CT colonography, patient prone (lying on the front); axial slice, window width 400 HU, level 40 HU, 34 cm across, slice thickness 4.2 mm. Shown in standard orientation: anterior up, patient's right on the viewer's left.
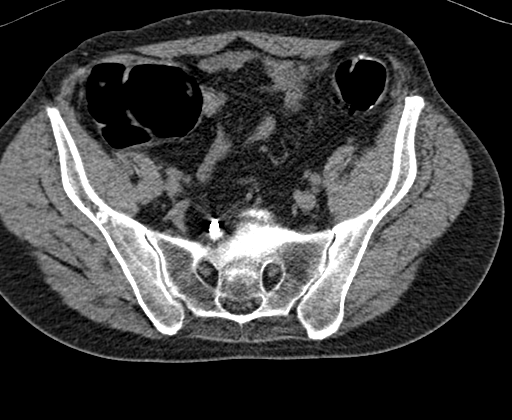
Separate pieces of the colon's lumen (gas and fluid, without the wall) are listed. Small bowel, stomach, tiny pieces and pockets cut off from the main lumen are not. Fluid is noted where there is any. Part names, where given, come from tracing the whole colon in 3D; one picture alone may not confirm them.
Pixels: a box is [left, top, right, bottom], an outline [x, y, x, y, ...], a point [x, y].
The slice lies about 7 cm below the top of the iliac crests. 2 separate pieces of colon lumen.
Cecum near the ascending colon, on the patient's right, at outline [101, 65, 121, 66, 120, 89, 137, 67, 173, 69, 194, 108, 198, 106, 195, 90, 199, 95, 199, 110, 193, 124, 182, 134, 161, 135, 140, 118, 133, 104, 127, 103, 117, 111, 123, 118, 120, 124, 139, 130, 145, 139, 113, 145, 104, 130, 115, 123, 100, 121, 89, 100, 90, 83, 99, 96, 108, 85, 108, 76, 93, 72]: 3.4 cm wide. Sigmoid colon, on the patient's left, at [339, 62, 384, 108]: 2.0 cm wide.
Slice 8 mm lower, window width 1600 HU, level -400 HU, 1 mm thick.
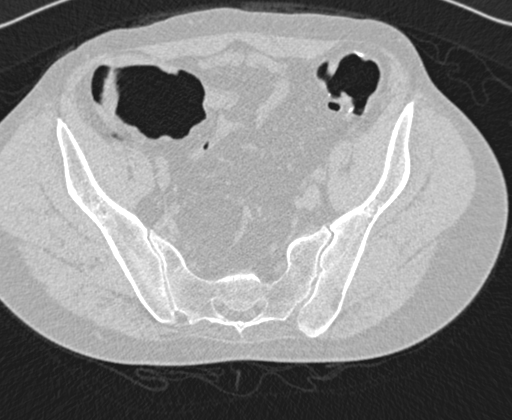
Colon lumen: 3 pieces.
Cecum, on the patient's right, at [92, 66, 107, 101]: 0.7 cm wide. Cecum, on the patient's right, at [116, 66, 204, 137]: 4.1 cm wide. Sigmoid colon, on the patient's left, at outline [352, 54, 364, 62, 371, 61, 378, 70, 375, 88, 367, 96, 363, 107, 358, 110, 359, 114, 354, 112, 354, 99, 351, 95, 344, 90, 341, 90, 339, 95, 332, 94, 326, 79, 318, 75, 319, 68, 326, 63, 325, 74, 330, 79, 335, 74, 340, 62]: 2.4 cm wide, gas-filled; some tagged residue lies along the wall.
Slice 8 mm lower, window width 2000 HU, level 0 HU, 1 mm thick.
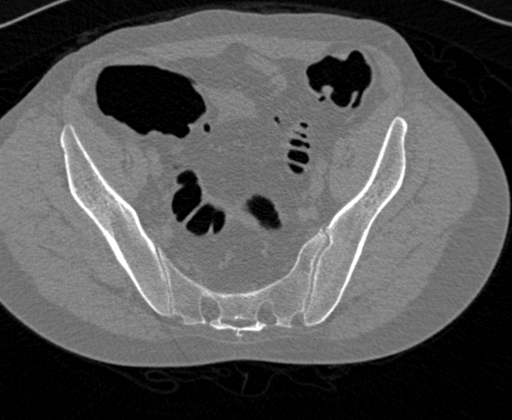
The open lumen of the colon shows in 6 places.
Cecum, on the patient's right, at [96, 66, 204, 137]: 4.2 cm wide. Sigmoid colon, on the patient's right, at outline [185, 172, 191, 172, 196, 178, 195, 183, 200, 190, 200, 200, 181, 220, 178, 220, 178, 216, 174, 212, 172, 206, 175, 194, 185, 186, 182, 182, 178, 181, 178, 177]: 1.5 cm wide. Sigmoid colon, on the patient's right, at outline [206, 205, 213, 208, 215, 212, 222, 212, 223, 222, 221, 227, 215, 232, 214, 222, 212, 220, 209, 223, 206, 231, 198, 234, 189, 229, 187, 227, 187, 224, 198, 211]: 1.2 cm wide. Rectosigmoid region, near the midline, at outline [255, 198, 263, 198, 272, 205, 272, 212, 276, 214, 276, 221, 278, 222, 276, 226, 272, 226, 268, 224, 266, 221, 263, 222, 252, 212, 249, 203]: 1.2 cm wide. Sigmoid colon, on the patient's left, at [288, 151, 307, 162]: 0.6 cm wide. Sigmoid colon, on the patient's left, at outline [354, 51, 360, 53, 369, 68, 369, 81, 355, 106, 353, 104, 359, 95, 357, 89, 350, 93, 345, 105, 339, 105, 331, 97, 334, 87, 326, 83, 321, 85, 319, 90, 313, 88, 307, 70, 328, 56, 340, 62, 345, 61]: 2.1 cm wide.